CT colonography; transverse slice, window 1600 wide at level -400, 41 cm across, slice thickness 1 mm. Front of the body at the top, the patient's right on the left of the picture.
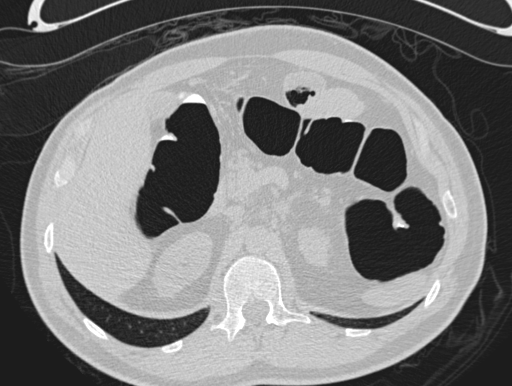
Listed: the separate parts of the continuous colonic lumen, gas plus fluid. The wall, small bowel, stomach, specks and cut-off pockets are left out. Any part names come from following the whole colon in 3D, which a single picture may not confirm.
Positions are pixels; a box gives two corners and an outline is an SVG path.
Patient prone: fluid settles along the front wall.
The slice lies about 12 cm above the iliac crests. Colon lumen: 5 pieces.
Transverse colon running into the right colic (hepatic) flexure, on the patient's right, at outline M190 94L203 98L217 131L216 188L206 211L194 220L182 221L172 209L162 206L177 223L157 235H147L137 220L139 191L149 170L156 169L153 157L158 144L178 140L166 127V120L180 106V95Z: 5.1 cm wide, a little fluid, tagged (480 HU), up to 10 mm deep, fluid at x1=179 y1=94 x2=205 y2=105. Transverse colon, near the midline, at x1=243 y1=97 x2=299 y2=155: 3.8 cm wide, gas-filled, no fluid. Transverse colon, on the patient's left, at x1=296 y1=118 x2=364 y2=173: 4.2 cm wide, no fluid. Descending colon near the splenic flexure, on the patient's left, at x1=346 y1=188 x2=443 y2=280: 4.3 cm wide, gas only. Transverse colon near the splenic flexure, on the patient's left, at x1=354 y1=129 x2=405 y2=190: 3.7 cm wide, no fluid.